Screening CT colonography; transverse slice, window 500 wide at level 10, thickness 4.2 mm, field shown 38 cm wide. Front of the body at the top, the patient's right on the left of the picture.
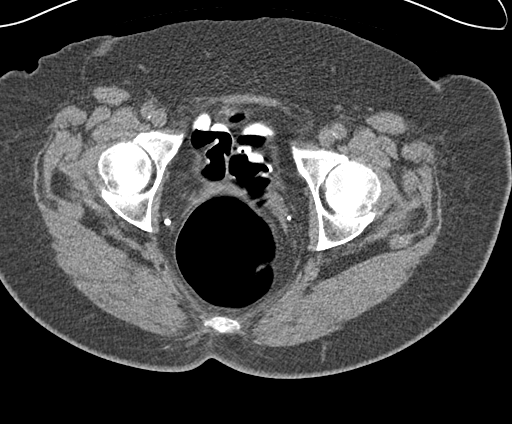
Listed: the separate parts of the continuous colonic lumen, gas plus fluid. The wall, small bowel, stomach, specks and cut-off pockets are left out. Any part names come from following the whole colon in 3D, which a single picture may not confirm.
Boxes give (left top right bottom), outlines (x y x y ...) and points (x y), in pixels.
Position: prone (lying on the front), as the fluid layers on the anterior side.
Level: about 13 cm below the iliac crests. 4 separate pieces of colon lumen.
1. Rectum: (177 200 272 305); 6.1 cm wide; gas-filled, no fluid.
2. Sigmoid colon, near the midline: outline (244 156 246 157 246 162 248 164 259 165 261 167 266 168 261 168 253 174 236 176 230 170 231 161 233 157 238 158); 1.3 cm wide; gas, with bright residue at its wall.
3. Sigmoid colon, near the midline: outline (254 126 262 127 265 129 265 134 261 136 259 142 256 144 242 140 240 141 245 136 245 132); 1.2 cm wide; about 60% fluid, tagged (790 HU), up to 9 mm deep, fluid at (245 126 265 137).
4. Sigmoid colon, near the midline: (246 179 264 189); 0.7 cm wide; gas-filled, no fluid.